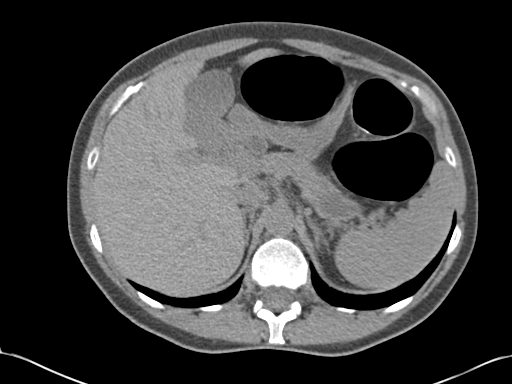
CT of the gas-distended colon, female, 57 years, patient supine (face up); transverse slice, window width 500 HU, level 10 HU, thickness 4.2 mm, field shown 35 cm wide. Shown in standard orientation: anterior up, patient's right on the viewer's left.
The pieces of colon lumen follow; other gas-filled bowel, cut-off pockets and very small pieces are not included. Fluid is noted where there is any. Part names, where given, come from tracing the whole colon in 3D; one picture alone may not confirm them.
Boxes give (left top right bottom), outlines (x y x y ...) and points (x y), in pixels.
Level: about 13 cm above the iliac crests. Colon lumen: 3 pieces.
Transverse colon, near the midline, at (242 57 339 119): 4.3 cm wide. Descending colon near the splenic flexure, on the patient's left, at (335 134 431 199): 4.0 cm wide. Transverse colon near the splenic flexure, on the patient's left, at (354 80 410 133): 3.4 cm wide.